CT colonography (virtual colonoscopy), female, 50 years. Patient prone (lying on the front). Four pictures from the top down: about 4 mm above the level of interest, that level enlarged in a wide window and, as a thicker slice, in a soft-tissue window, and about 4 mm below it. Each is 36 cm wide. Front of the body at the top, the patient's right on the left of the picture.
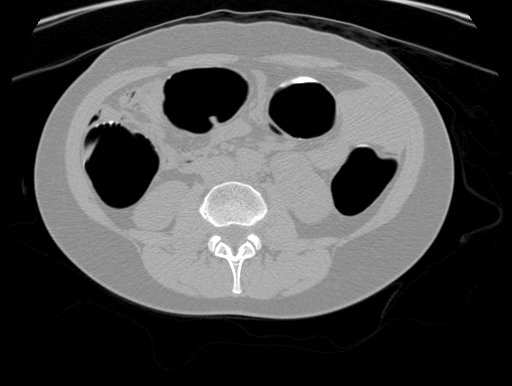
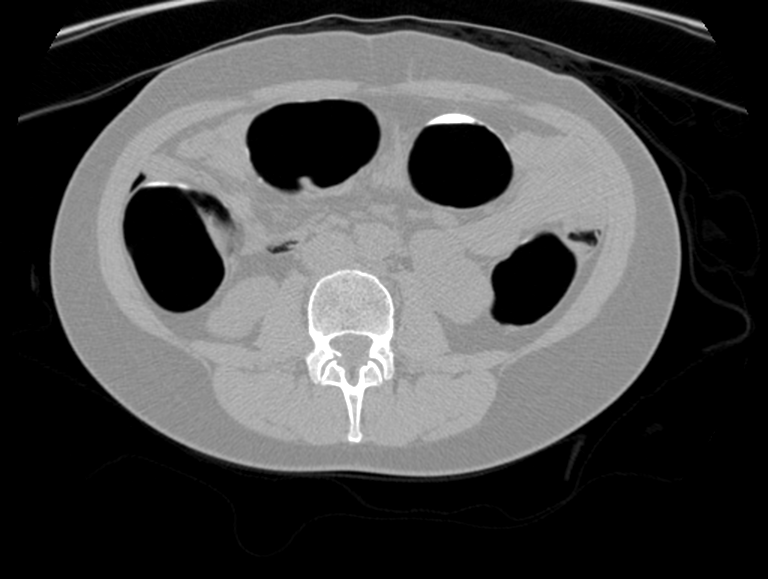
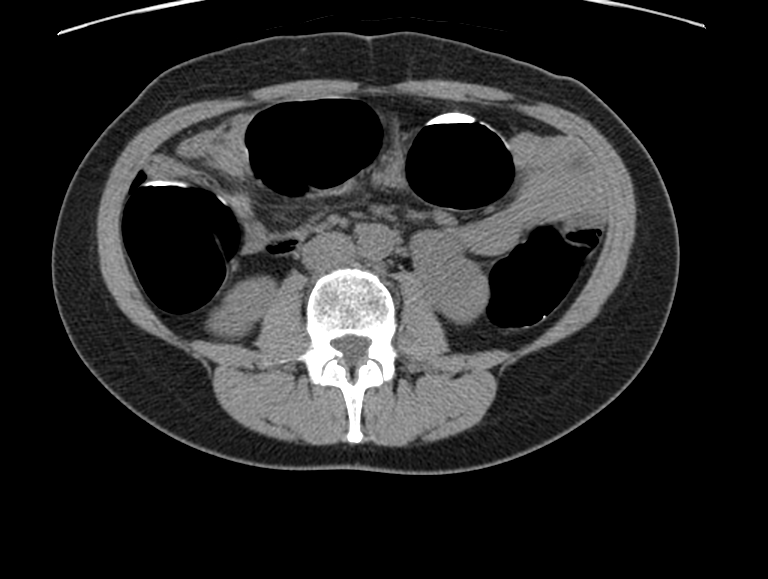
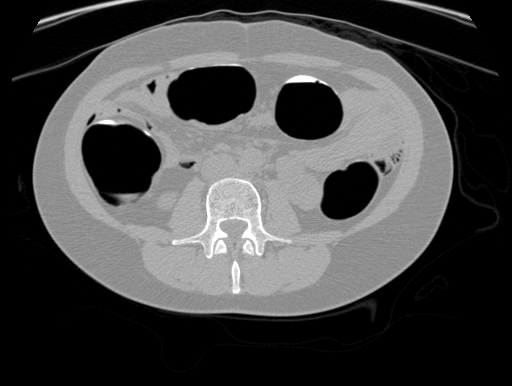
The slice lies about 5 cm above the iliac crests.
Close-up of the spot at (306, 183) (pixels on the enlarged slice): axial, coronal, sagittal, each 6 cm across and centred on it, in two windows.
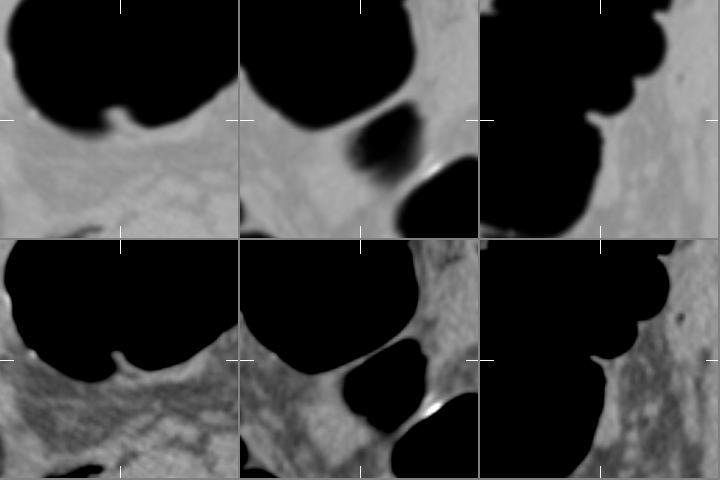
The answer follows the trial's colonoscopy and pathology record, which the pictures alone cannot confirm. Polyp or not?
Probably not a polyp: none was recorded in this colon on CT or at same-day colonoscopy.